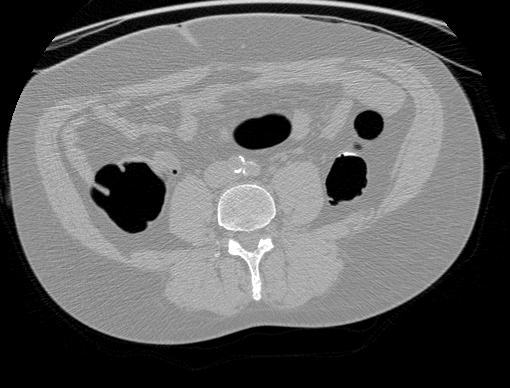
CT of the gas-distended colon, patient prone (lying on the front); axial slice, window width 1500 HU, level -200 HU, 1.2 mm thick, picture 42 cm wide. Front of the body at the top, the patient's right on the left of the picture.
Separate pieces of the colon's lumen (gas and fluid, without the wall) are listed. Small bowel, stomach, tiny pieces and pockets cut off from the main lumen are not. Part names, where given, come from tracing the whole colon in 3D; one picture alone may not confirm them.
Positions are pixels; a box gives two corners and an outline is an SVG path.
Height: at the top of the iliac crests. The open lumen of the colon shows in 4 places.
1. Cecum, on the patient's right: x1=92 y1=163 x2=164 y2=232; 4.4 cm wide; no fluid.
2. Sigmoid colon, near the midline: x1=234 y1=115 x2=290 y2=148; 2.5 cm wide; no fluid.
3. Descending colon near the sigmoid colon, on the patient's left: x1=326 y1=155 x2=366 y2=204; 2.9 cm wide; gas-filled; some tagged residue lies along the wall.
4. Sigmoid-descending junction, on the patient's left: x1=355 y1=111 x2=382 y2=138; 2.1 cm wide; gas only.
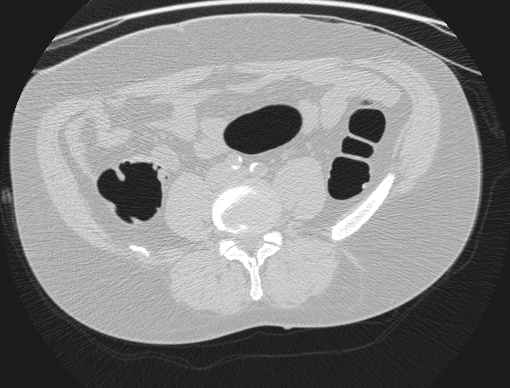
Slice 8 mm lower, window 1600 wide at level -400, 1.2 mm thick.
Colon lumen: 5 pieces.
1. Cecum, on the patient's right: x1=98 y1=162 x2=161 y2=221; 3.4 cm wide; filled with gas.
2. Sigmoid colon, near the midline: x1=224 y1=105 x2=300 y2=153; 3.3 cm wide; filled with gas.
3. Descending colon near the sigmoid colon, on the patient's left: x1=328 y1=157 x2=369 y2=198; 2.8 cm wide; gas only.
4. Sigmoid-descending junction, on the patient's left: outline M347 137L369 145L372 149L371 153L366 157L342 151L343 140Z; 1.2 cm wide; gas only.
5. Sigmoid-descending junction, on the patient's left: x1=349 y1=109 x2=384 y2=141; 2.4 cm wide; filled with gas.
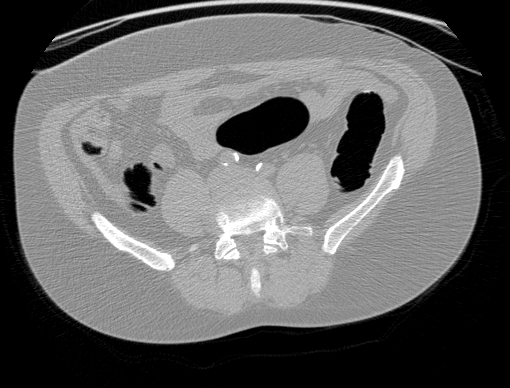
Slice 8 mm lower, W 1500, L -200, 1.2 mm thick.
3 separate pieces of colon lumen.
1. Cecum, on the patient's right: outline M140 164L146 169L145 171L149 174V183L146 192L153 198L152 200L154 202L151 203L154 204L153 205L134 198L133 196L134 197L136 195L126 184L127 183L124 174L125 172H132L134 166Z; 1.8 cm wide; no fluid.
2. Sigmoid colon, near the midline: outline M278 97L295 99L306 108L307 123L296 136L250 154L219 143L216 134L222 124Z; 3.6 cm wide; gas only.
3. Sigmoid-descending junction, on the patient's left: outline M371 92L381 100L383 132L368 163V177L361 186L345 190L331 170L340 154L337 151L339 143L349 129L347 115L353 100L357 95H369Z; 2.9 cm wide; gas only.